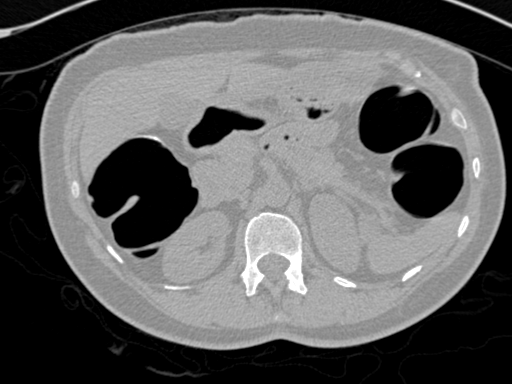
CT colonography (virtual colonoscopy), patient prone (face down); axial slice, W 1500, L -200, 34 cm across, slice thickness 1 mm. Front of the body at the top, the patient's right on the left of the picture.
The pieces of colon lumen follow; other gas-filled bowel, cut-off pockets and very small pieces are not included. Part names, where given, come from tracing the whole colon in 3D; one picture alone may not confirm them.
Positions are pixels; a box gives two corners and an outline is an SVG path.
Level: about 13 cm above the top of the iliac crests. The open lumen of the colon shows in 3 places.
Hepatic flexure running into the ascending colon, on the patient's right, at x1=89 y1=139 x2=197 y2=247: 3.7 cm wide, gas, with bright residue at its wall. Transverse colon, on the patient's left, at x1=360 y1=87 x2=432 y2=152: 3.5 cm wide, gas only. Descending colon near the splenic flexure, on the patient's left, at x1=392 y1=145 x2=462 y2=217: 3.7 cm wide, gas-filled, no fluid.